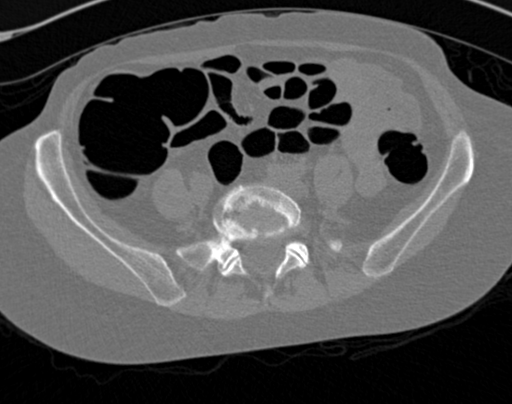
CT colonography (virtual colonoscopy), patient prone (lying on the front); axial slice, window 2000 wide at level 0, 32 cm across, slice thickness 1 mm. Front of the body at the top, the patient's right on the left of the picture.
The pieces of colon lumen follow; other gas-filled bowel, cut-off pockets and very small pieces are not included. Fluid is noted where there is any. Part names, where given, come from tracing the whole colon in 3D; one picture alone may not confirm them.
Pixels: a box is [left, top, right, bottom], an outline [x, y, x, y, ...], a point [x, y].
Level: about 3 cm below the iliac crests. 4 separate pieces of colon lumen.
| Part | Side | Place | Width |
| --- | --- | --- | --- |
| cecum near the ascending colon | on the patient's right | [79, 69, 207, 173] | 4.5 cm |
| ascending colon | on the patient's right | outline [88, 171, 102, 175, 131, 179, 135, 181, 135, 186, 126, 195, 109, 198, 102, 195, 94, 188, 88, 178] | 1.4 cm |
| sigmoid colon | near the midline | [209, 141, 241, 183] | 1.9 cm |
| sigmoid-descending junction | on the patient's left | [379, 131, 426, 182] | 2.2 cm |